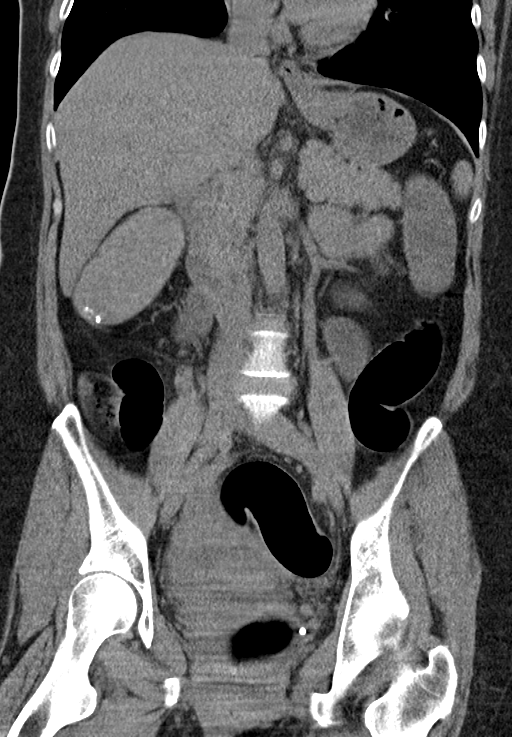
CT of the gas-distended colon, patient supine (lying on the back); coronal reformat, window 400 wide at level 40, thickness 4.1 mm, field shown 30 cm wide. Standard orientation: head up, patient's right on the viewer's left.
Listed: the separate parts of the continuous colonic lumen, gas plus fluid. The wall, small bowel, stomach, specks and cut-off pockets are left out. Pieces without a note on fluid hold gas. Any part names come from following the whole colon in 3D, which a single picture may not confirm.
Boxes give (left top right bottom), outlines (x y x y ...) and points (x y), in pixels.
Colon lumen: 4 pieces.
1. Ascending colon, on the patient's right: outline (152 202 163 203 183 214 187 245 158 297 142 313 122 328 90 327 77 306 77 284 105 237); 4.4 cm wide; fluid-filled, almost no gas, untagged (60 HU).
2. Sigmoid colon near the rectum, near the midline: outline (250 464 272 465 298 489 312 525 313 539 327 540 330 549 328 563 319 574 298 574 287 567 267 544 254 510 243 504 236 514 230 507 225 496 228 482 241 467); 2.9 cm wide.
3. Descending colon near the sigmoid colon, on the patient's left: outline (417 333 434 338 435 365 412 395 395 403 375 401 386 412 402 412 406 430 395 445 370 447 354 432 351 394 374 359 391 345 410 345 409 337); 3.0 cm wide.
4. Descending colon, on the patient's left: (404 177 452 295); 2.5 cm wide; fluid-filled, almost no gas, untagged (30 HU).